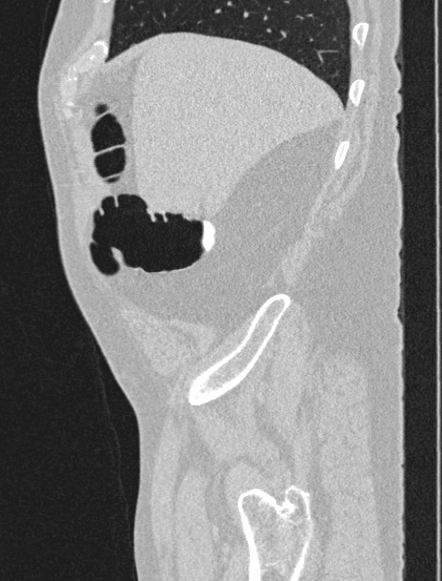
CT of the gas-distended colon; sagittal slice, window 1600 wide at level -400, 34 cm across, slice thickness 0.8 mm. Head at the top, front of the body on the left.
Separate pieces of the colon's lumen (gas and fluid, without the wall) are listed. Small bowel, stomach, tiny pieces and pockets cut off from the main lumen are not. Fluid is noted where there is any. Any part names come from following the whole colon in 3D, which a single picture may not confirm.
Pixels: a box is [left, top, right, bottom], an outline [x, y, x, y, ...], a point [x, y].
Position: supine (face up), as the fluid layers on the posterior side.
The plane lies 12 cm right of the midline. 3 separate pieces of colon lumen.
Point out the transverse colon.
[92, 115, 124, 150], 2.1 cm wide; [95, 148, 124, 177], 1.7 cm wide.
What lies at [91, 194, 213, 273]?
Ascending colon, 3.6 cm wide, fluid fills about 5%, tagged (780 HU), up to 11 mm deep, fluid at [200, 222, 213, 252].